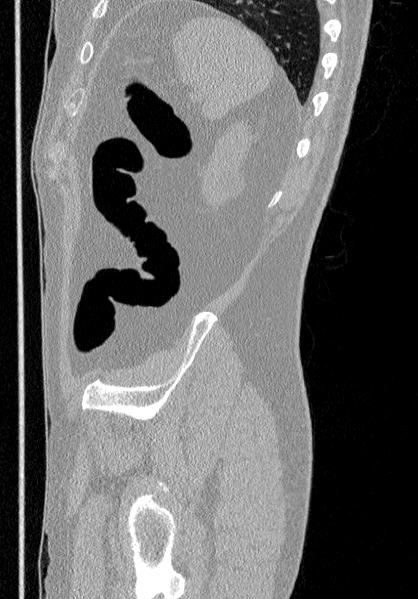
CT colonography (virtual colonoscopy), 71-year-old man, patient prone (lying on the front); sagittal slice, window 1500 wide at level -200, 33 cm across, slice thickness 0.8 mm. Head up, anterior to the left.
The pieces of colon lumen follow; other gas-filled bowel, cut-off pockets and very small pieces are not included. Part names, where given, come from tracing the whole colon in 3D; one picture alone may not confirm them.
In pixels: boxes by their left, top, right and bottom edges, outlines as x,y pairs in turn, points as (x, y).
The plane lies 10 cm left of the midline. 2 separate pieces of colon lumen.
1. Descending colon near the sigmoid colon: outline (114,138,127,139,137,148,141,168,115,170,130,176,134,183,135,193,125,202,134,201,140,206,145,213,143,221,162,230,166,242,176,252,179,284,176,292,158,306,132,305,108,295,114,309,113,330,100,344,81,350,74,337,76,312,85,285,96,273,109,268,133,269,142,280,156,278,142,266,148,257,138,254,135,241,107,219,94,200,93,158,101,143); 3.0 cm wide; gas only.
2. Descending colon near the splenic flexure: outline (135,83,152,91,158,99,168,104,172,113,185,125,191,143,185,155,161,155,132,120,127,109,132,94,126,93,126,89); 3.0 cm wide; gas-filled, no fluid.